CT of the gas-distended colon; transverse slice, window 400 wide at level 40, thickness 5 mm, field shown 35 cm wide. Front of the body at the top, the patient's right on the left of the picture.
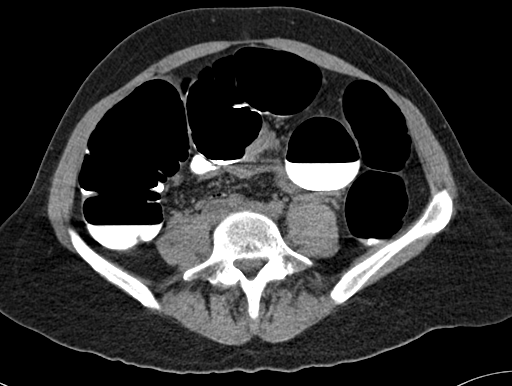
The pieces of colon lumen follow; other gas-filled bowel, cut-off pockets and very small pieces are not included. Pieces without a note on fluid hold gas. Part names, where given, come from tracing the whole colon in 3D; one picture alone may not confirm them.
Boxes give (left top right bottom), outlines (x y x y ...) and points (x y), in pixels.
Position: supine (face up), as the fluid layers on the back side.
Height: about 2 cm below the iliac crests. The open lumen of the colon shows in 7 places.
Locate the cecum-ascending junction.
On the patient's right, (80 80 187 247), 5.2 cm wide, about 10% fluid, tagged (470 HU), up to 18 mm deep, fluid at (154 181 163 191) and (88 221 161 247).
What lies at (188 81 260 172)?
Cecum, 3.6 cm wide, 10% of it is fluid, tagged bright, near 760 HU, fluid at (199 152 238 172).
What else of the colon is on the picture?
Transverse colon, near the midline, (214 59 233 84), 1.2 cm wide.
Transverse colon, near the midline, (235 48 317 113), 3.9 cm wide.
Transverse colon, on the patient's left, (286 118 358 190), 4.5 cm wide, about 45% fluid, tagged bright, near 490 HU, up to 22 mm deep, fluid at (286 158 358 190).
Sigmoid colon near the descending colon, on the patient's left, (344 82 408 169), 3.3 cm wide.
Sigmoid-descending junction, on the patient's left, (346 173 406 244), 3.6 cm wide, about 5% fluid, contrast-tagged, about 230 HU, up to 6 mm deep, fluid at (357 236 379 244).